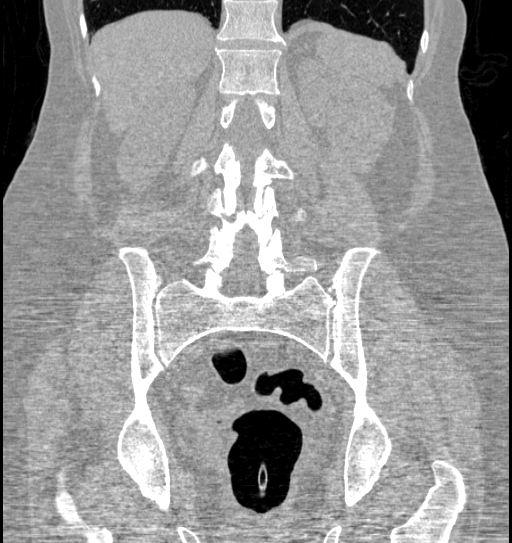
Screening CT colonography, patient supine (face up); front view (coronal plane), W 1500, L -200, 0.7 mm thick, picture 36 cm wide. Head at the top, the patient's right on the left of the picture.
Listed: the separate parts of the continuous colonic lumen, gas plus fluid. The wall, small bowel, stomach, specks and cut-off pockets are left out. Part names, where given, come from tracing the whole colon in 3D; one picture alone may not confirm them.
In pixels: boxes by their left, top, right and bottom edges, outlines as x,y pairs in turn, points as (x, y).
The open lumen of the colon shows in 3 places.
1. Sigmoid colon, near the midline: (l=212, t=351, r=245, b=383); 1.9 cm wide; no fluid.
2. Rectum, near the midline: (l=228, t=411, r=301, b=512); 4.4 cm wide; no fluid.
3. Sigmoid colon, on the patient's left: outline (288,370,300,371,302,383,310,385,316,390,320,398,320,405,317,409,309,407,304,396,289,403,284,403,280,399,283,392,280,385,275,386,268,394,262,394,256,389,260,376,265,375,270,377); 1.5 cm wide; no fluid.